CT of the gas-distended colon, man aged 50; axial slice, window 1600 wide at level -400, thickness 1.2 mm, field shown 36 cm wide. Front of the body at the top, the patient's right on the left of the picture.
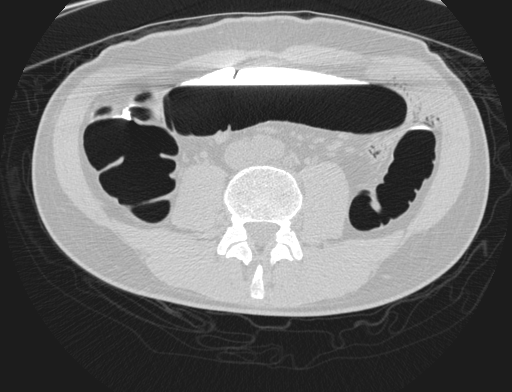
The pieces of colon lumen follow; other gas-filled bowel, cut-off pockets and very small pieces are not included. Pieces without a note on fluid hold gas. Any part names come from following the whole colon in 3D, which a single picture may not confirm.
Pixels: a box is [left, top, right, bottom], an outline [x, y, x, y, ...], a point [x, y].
Patient prone: fluid settles along the anterior wall.
Level: about 1 cm above the top of the iliac crests. 4 separate pieces of colon lumen.
Cecum near the ascending colon, on the patient's right, at [84, 119, 177, 221]: 3.4 cm wide, gas-filled; some tagged residue lies along the wall. Cecum near the ascending colon, on the patient's right, at [132, 108, 148, 119]: 0.6 cm wide. Transverse colon, across the midline, at [164, 67, 405, 135]: 4.0 cm wide, about 20% fluid, tagged (1040 HU), up to 15 mm deep, fluid at [178, 67, 367, 87]. Descending colon, on the patient's left, at outline [419, 124, 428, 127, 434, 138, 430, 174, 423, 178, 418, 189, 413, 189, 414, 197, 407, 201, 404, 211, 390, 217, 386, 223, 381, 221, 378, 226, 368, 229, 355, 227, 349, 213, 353, 200, 365, 191, 370, 207, 378, 214, 381, 212, 376, 189, 385, 182, 398, 143, 411, 127]: 2.6 cm wide, a little fluid, tagged (520 HU), up to 5 mm deep, fluid at [410, 124, 429, 130].